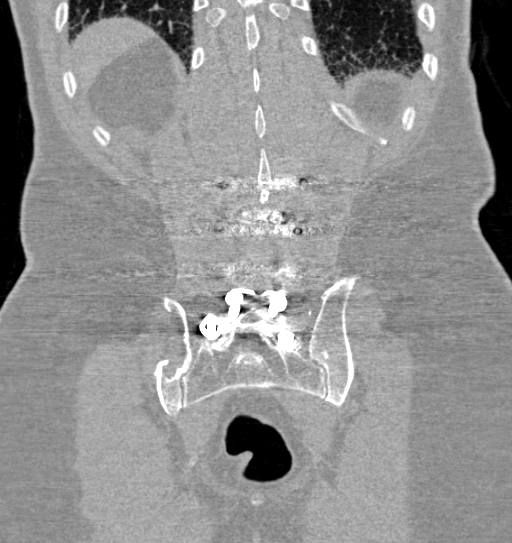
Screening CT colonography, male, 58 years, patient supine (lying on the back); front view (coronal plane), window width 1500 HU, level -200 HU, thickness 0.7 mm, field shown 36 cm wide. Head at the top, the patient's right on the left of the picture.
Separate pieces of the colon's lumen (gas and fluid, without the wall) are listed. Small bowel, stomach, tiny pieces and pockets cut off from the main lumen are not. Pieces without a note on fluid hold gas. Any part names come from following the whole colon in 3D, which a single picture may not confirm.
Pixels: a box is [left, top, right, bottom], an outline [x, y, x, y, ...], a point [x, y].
Colon lumen: one piece.
Rectum, near the midline, at [226, 416, 290, 480]: 2.7 cm wide.